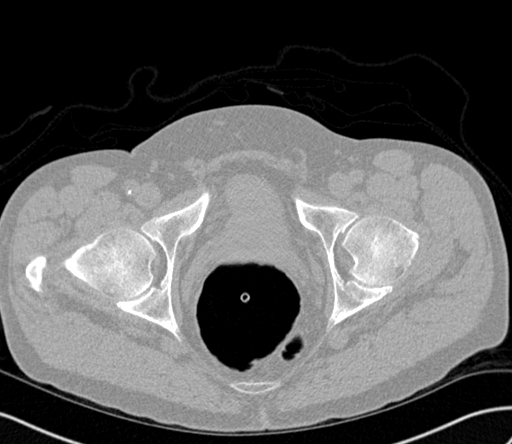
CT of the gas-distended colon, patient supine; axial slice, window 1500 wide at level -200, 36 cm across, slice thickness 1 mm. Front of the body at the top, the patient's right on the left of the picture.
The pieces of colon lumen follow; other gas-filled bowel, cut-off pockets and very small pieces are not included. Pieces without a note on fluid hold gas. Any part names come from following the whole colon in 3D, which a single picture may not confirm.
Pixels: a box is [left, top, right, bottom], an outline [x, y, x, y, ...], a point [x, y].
The slice lies about 15 cm below the top of the iliac crests. The open lumen of the colon shows in 2 places.
1. Rectum, near the midline: [197, 264, 299, 370]; 6.5 cm wide.
2. Upper rectum or lowest sigmoid colon, near the midline: [283, 340, 300, 358]; 0.7 cm wide.